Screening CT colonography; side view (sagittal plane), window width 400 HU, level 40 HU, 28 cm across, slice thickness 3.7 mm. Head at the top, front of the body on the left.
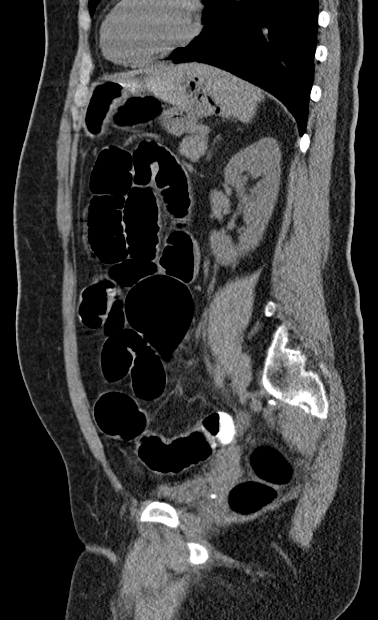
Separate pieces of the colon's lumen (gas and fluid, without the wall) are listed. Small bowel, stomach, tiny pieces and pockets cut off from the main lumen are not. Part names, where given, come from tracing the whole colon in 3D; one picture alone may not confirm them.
Positions are pixels; a box gives two corners and an outline is an SVG path.
Patient supine (face up): fluid settles along the back wall.
The plane lies 5 cm left of the midline. 8 separate pieces of colon lumen.
Transverse colon at x1=81 y1=285 x2=104 y2=326: 1.5 cm wide, gas-filled, no fluid. Sigmoid colon at x1=96 y1=394 x2=143 y2=436: 2.9 cm wide, gas only. Left colic (splenic) flexure at x1=121 y1=100 x2=156 y2=121: 1.6 cm wide, no fluid. Sigmoid colon at x1=126 y1=276 x2=191 y2=348: 4.2 cm wide, gas-filled, no fluid. Sigmoid colon at outline M193 434L199 436L209 449V453L196 461L190 460L187 465H183L178 470L162 471L151 468L140 455L141 446L151 438L157 439L163 445L168 446L178 440L187 439Z: 1.9 cm wide, no fluid. Sigmoid colon at x1=205 y1=414 x2=234 y2=436: 1.6 cm wide, about 65% fluid, tagged bright, near 440 HU, up to 14 mm deep, fluid at x1=216 y1=415 x2=234 y2=436. Rectum at x1=233 y1=484 x2=272 y2=510: 1.8 cm wide, gas-filled, no fluid. Rectum at x1=254 y1=455 x2=284 y2=481: 1.5 cm wide, no fluid.